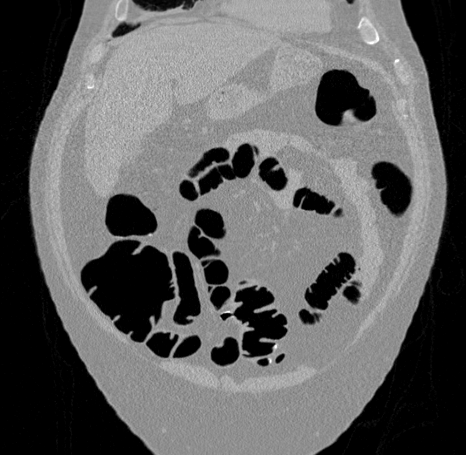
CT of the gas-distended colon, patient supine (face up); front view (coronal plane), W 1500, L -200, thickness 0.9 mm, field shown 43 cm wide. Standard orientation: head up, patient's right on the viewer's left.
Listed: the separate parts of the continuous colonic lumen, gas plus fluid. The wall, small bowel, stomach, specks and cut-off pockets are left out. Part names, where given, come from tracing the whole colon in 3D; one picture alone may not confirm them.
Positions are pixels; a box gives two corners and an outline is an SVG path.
Colon lumen: 5 pieces.
Cecum, on the patient's right, at outline M118 241L139 242L131 255L139 254L147 246L155 248L165 255L170 269L168 287L173 288V297L161 303L156 321L154 315L148 317L150 329L142 341L131 337L133 330L126 333L116 326L121 315L112 319L105 314L90 297L98 287L95 284L87 290L81 279L83 268Z: 5.8 cm wide, gas only. Transverse colon, on the patient's right, at x1=106 y1=194 x2=156 y2=235: 3.6 cm wide, no fluid. Sigmoid colon, near the midline, at outline M254 286L256 291L265 288L273 299L252 312L275 309L270 316H284L282 326L286 331L278 338L258 339L260 343H274L270 352L246 356L251 353L243 349L244 334L255 328L234 315L243 304L235 299L237 292Z: 2.0 cm wide, gas only. Splenic flexure, on the patient's left, at x1=316 y1=70 x2=375 y2=125: 3.7 cm wide, no fluid. Descending colon, on the patient's left, at x1=373 y1=162 x2=410 y2=213: 2.5 cm wide, no fluid.